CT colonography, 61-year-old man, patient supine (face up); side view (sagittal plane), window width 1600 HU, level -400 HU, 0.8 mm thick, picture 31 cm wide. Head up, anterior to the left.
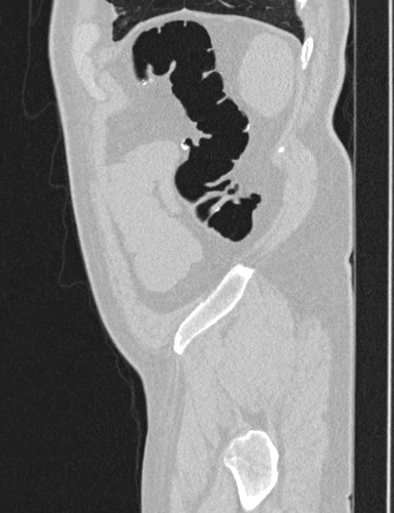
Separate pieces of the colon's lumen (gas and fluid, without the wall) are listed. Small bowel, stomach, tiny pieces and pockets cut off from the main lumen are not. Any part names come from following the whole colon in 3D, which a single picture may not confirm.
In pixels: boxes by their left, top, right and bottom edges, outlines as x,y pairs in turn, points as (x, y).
The plane lies 12 cm left of the midline. Colon lumen: 3 pieces.
Descending colon running into the left colic (splenic) flexure at outline (177,20,206,31,214,66,200,79,217,73,224,95,215,103,231,100,247,120,241,130,247,141,230,159,232,167,203,184,229,182,195,200,180,193,176,173,189,159,186,139,198,146,212,134,197,127,173,92,176,60,162,74,147,62,141,78,133,52,143,32,156,28,159,34): 3.0 cm wide, gas, with bright residue at its wall. Descending colon at (l=197, t=198, r=218, b=219): 0.8 cm wide, gas only. Descending colon at outline (253,194,259,196,259,201,251,210,250,229,241,239,234,241,223,236,213,226,209,225,209,219,226,202,231,201,233,204,239,205,241,199,251,199,251,195): 2.6 cm wide, gas only.